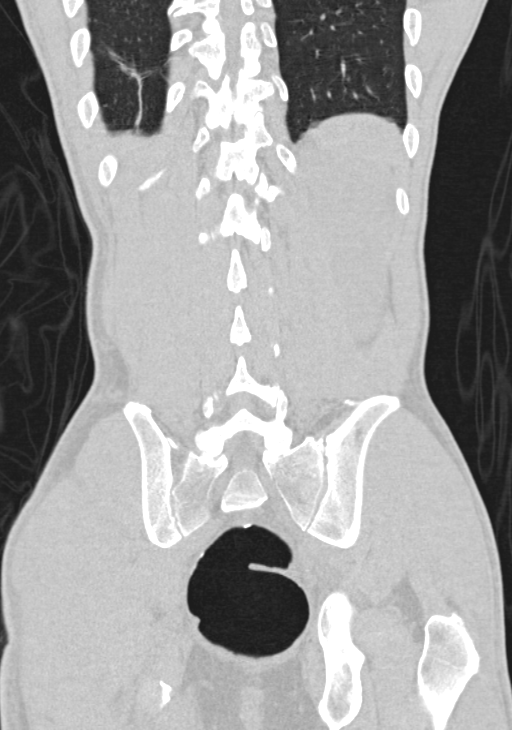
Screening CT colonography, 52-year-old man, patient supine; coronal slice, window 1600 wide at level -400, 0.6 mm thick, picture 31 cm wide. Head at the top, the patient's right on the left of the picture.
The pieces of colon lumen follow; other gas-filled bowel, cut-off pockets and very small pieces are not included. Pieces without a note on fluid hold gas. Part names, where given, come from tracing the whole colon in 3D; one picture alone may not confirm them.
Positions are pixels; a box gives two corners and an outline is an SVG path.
One piece of colon lumen.
1. Rectum near the sigmoid colon, near the midline: x1=188 y1=525 x2=308 y2=655; 5.1 cm wide.